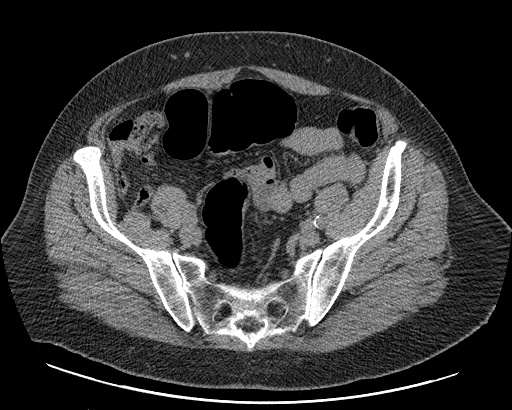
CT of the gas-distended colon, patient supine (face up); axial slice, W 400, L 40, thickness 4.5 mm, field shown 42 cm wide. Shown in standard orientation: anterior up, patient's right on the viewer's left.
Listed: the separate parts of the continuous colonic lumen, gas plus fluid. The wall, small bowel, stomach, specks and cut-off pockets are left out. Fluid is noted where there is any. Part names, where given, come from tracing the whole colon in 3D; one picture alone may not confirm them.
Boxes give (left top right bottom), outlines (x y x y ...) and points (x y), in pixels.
The slice lies about 9 cm below the top of the iliac crests. The open lumen of the colon shows in 5 places.
Transverse colon, on the patient's right, at (164 90 206 157): 3.1 cm wide. Sigmoid colon, near the midline, at (203 179 243 261): 2.9 cm wide. Transverse colon, across the midline, at (210 81 295 150): 4.7 cm wide. Sigmoid colon, on the patient's left, at (339 111 350 129): 0.9 cm wide. Sigmoid colon, on the patient's left, at (357 110 375 144): 1.4 cm wide.
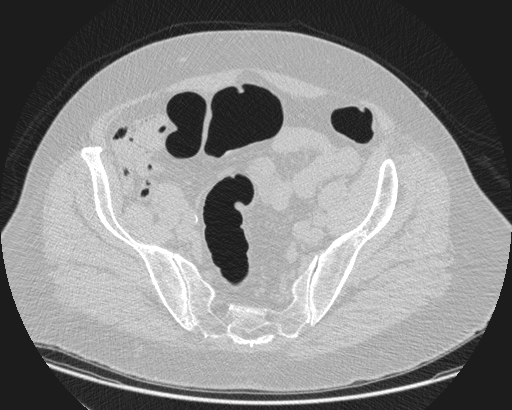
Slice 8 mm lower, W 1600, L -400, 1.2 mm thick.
4 separate pieces of colon lumen.
Transverse colon, on the patient's right, at (166 92 205 157): 2.9 cm wide. Sigmoid colon near the rectum, near the midline, at (204 175 253 282): 3.0 cm wide. Transverse colon, near the midline, at (205 85 282 156): 4.2 cm wide. Sigmoid colon, on the patient's left, at (331 107 372 142): 2.3 cm wide.
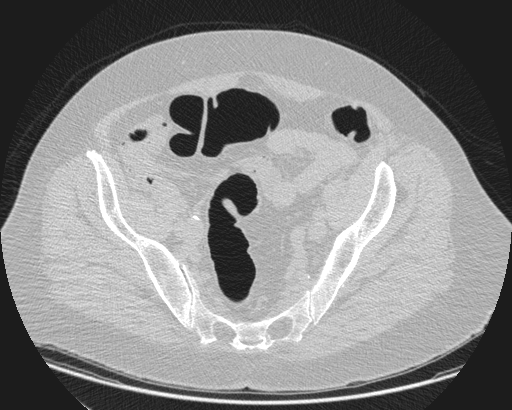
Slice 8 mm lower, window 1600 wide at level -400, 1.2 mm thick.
The open lumen of the colon shows in 4 places.
Transverse colon, on the patient's right, at (170 96 202 155): 2.5 cm wide. Transverse colon, near the midline, at outline (231 89 242 89 265 97 278 113 277 123 273 128 270 123 262 136 224 143 216 155 206 155 202 149 208 121 208 101 210 98 215 109 219 104 217 96): 4.1 cm wide. Sigmoid colon near the rectum, near the midline, at (208 174 256 300): 3.0 cm wide. Sigmoid colon, on the patient's left, at outline (348 106 354 110 361 108 364 111 365 123 369 131 367 138 357 141 355 139 357 131 355 129 350 130 346 135 337 129 332 116 333 112): 2.0 cm wide.